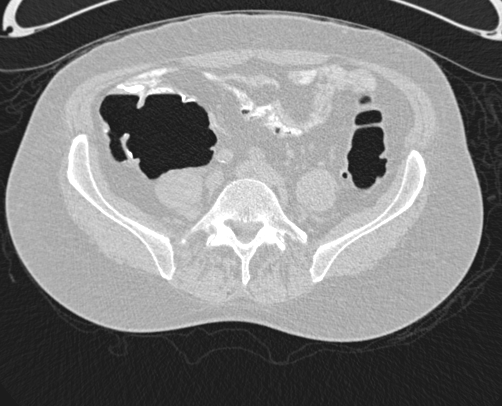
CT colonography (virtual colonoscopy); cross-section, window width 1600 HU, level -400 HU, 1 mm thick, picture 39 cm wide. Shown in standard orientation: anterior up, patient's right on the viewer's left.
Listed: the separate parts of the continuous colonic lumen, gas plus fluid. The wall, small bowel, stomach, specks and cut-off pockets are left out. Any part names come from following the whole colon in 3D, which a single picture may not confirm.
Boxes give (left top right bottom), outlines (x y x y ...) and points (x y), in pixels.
Patient prone (face down): fluid settles along the anterior wall.
Level: about 3 cm below the top of the iliac crests. The open lumen of the colon shows in 3 places.
Cecum, on the patient's right, at (100 85 216 178): 5.8 cm wide, fluid fills about 10%, contrast-tagged, about 400 HU, up to 10 mm deep, fluid at (110 85 175 97) and (182 95 194 103). Sigmoid-descending junction, on the patient's left, at (348 127 386 187): 2.5 cm wide, filled with gas. Sigmoid-descending junction, on the patient's left, at (355 110 380 124): 0.9 cm wide, gas-filled, no fluid.